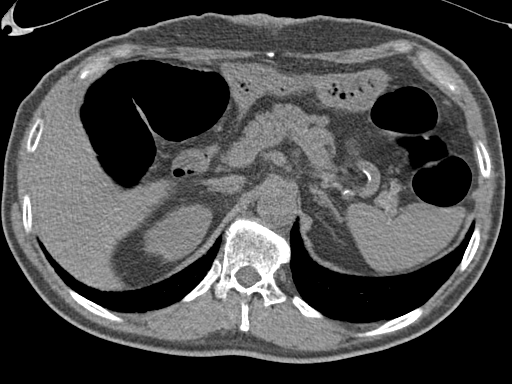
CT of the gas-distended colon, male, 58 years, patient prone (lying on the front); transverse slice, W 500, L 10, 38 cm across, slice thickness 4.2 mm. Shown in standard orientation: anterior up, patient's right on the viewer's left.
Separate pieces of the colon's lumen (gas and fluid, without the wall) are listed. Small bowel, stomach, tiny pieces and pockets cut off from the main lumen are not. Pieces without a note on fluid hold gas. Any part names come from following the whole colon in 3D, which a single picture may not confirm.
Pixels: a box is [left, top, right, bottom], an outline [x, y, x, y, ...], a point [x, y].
Level: about 15 cm above the iliac crests. 4 separate pieces of colon lumen.
1. Transverse colon running into the hepatic flexure, on the patient's right: outline [142, 61, 201, 75, 214, 73, 225, 83, 227, 99, 219, 116, 207, 128, 181, 139, 170, 139, 154, 129, 131, 94, 130, 101, 150, 135, 154, 154, 150, 163, 128, 182, 118, 179, 104, 165, 101, 158, 109, 157, 96, 150, 82, 113, 88, 94, 98, 81, 120, 65]; 5.0 cm wide.
2. Transverse colon near the left colic (splenic) flexure, on the patient's left: [372, 88, 435, 131]; 3.1 cm wide.
3. Left colic (splenic) flexure, on the patient's left: [411, 141, 443, 161]; 1.3 cm wide.
4. Descending colon near the left colic (splenic) flexure, on the patient's left: [413, 158, 469, 204]; 2.9 cm wide.